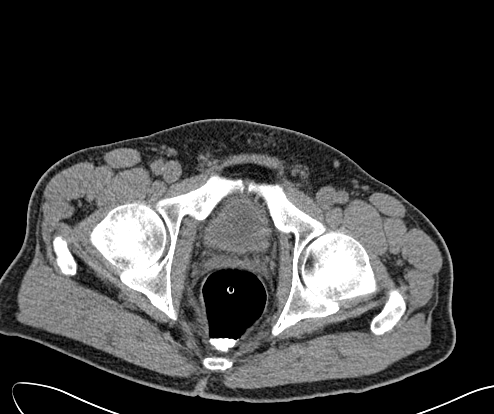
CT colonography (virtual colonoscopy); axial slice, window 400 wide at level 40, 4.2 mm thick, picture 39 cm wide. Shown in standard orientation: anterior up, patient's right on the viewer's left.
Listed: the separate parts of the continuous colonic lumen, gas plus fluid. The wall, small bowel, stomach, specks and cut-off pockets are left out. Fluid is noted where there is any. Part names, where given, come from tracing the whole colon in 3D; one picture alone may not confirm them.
Boxes give (left top right bottom), outlines (x y x y ...) and points (x y), in pixels.
Patient supine (face up): fluid settles along the back wall.
Level: about 16 cm below the top of the iliac crests. The open lumen of the colon shows in one place.
1. Rectum: (204 272 264 348); 4.3 cm wide; about 10% fluid, contrast-tagged, about 820 HU, up to 10 mm deep, fluid at (211 336 235 348).